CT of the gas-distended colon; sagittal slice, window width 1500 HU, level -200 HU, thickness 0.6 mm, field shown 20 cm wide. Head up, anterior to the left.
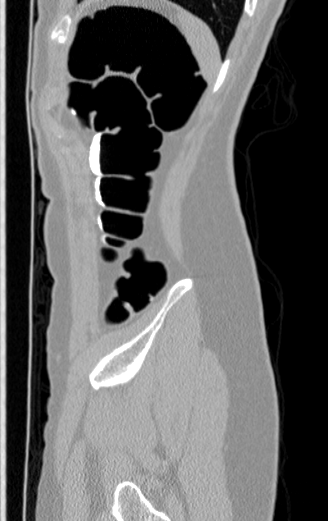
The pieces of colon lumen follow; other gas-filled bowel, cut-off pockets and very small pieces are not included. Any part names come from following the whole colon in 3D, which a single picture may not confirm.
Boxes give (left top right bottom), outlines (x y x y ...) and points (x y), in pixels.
Position: prone (face down), as the fluid layers on the anterior side.
The plane lies 9 cm left of the midline. The open lumen of the colon shows in 4 places.
1. Descending colon running into the left colic (splenic) flexure: outline (112 6 150 10 168 20 184 38 198 68 193 75 200 76 206 85 180 127 163 130 155 122 151 104 162 93 146 95 137 81 140 64 126 72 111 69 106 63 102 75 90 80 70 72 69 52 79 23); 3.8 cm wide; no fluid.
2. Transverse colon: outline (108 77 127 78 134 84 146 102 151 122 147 127 154 127 161 134 160 144 152 150 159 155 156 167 144 173 149 186 143 211 101 205 96 199 97 175 90 167 90 147 96 133 114 136 121 127 106 126 97 131 95 109 87 114 88 126 68 105 70 83 87 83 94 88); 3.4 cm wide; about 10% fluid, tagged bright, near 1620 HU, fluid at (89 133 106 205).
3. Transverse colon: (97 211 141 238); 1.5 cm wide; 10% of it is fluid, tagged (550 HU), fluid at (97 212 104 231).
4. Descending colon near the sigmoid colon: outline (134 250 139 250 147 262 159 262 165 271 165 281 154 295 147 293 148 302 143 308 135 310 129 301 122 300 121 305 128 314 119 322 112 322 107 318 106 312 119 296 118 280 131 277 131 273 124 267 124 262 132 258); 2.0 cm wide; gas only.